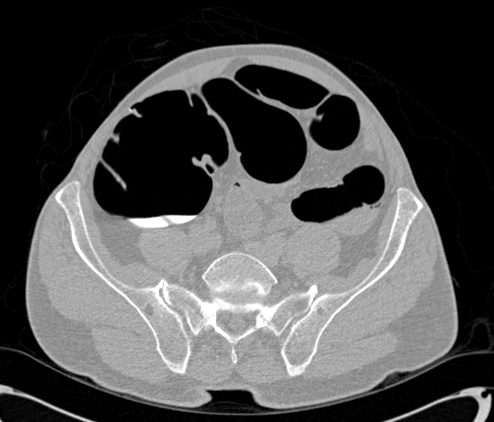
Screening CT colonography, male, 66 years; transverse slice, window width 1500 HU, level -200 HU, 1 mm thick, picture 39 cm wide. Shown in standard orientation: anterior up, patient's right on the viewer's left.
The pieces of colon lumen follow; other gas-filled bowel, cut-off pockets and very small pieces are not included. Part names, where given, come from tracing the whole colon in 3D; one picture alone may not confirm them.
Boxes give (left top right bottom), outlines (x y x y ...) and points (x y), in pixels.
The fluid lies against the back wall of the bowel, so the patient is supine (face up).
Level: about 5 cm below the top of the iliac crests. The open lumen of the colon shows in 2 places.
1. Loop of colon, on the patient's right: (94 90 227 226); 5.8 cm wide; 5% of it is fluid, contrast-tagged, about 770 HU, up to 10 mm deep, fluid at (127 214 196 226).
2. Loop of colon, near the midline: outline (213 79 227 79 296 120 304 136 305 155 292 176 267 182 246 170 228 125 203 94 202 87); 5.0 cm wide; filled with gas.